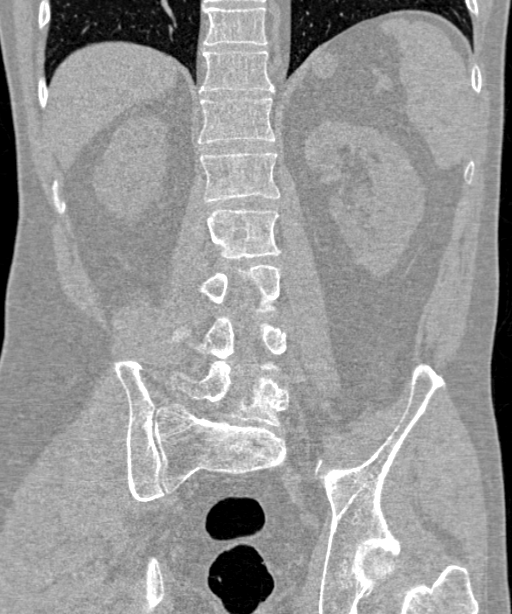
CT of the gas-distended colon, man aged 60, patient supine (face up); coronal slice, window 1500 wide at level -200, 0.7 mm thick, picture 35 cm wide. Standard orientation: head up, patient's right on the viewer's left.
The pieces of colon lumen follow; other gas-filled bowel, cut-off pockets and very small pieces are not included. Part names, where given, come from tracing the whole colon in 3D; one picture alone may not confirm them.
In pixels: boxes by their left, top, right and bottom edges, outlines as x,y pairs in turn, points as (x, y).
2 separate pieces of colon lumen.
1. Rectum, near the midline: (l=206, t=498, r=263, b=538); 2.6 cm wide; gas-filled, no fluid.
2. Rectum, near the midline: (l=209, t=545, r=273, b=613); 3.7 cm wide; gas-filled, no fluid.